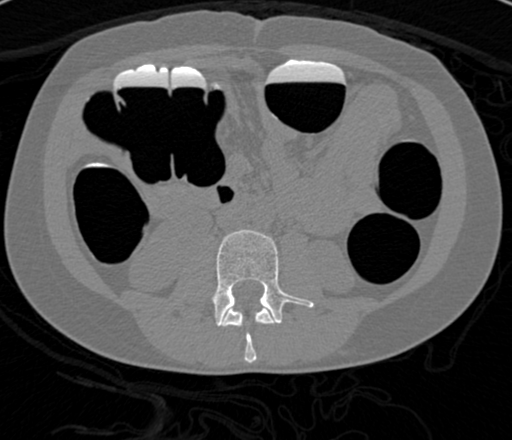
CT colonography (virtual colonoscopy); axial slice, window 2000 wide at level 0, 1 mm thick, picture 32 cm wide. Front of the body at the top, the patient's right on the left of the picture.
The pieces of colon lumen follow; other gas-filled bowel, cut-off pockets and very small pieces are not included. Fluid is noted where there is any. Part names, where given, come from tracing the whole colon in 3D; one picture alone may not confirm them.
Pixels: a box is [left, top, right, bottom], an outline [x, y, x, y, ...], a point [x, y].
Patient prone (face down): fluid settles along the anterior wall.
Height: about 5 cm above the top of the iliac crests. Colon lumen: 5 pieces.
1. Ascending colon near the hepatic flexure, on the patient's right: [74, 162, 148, 262]; 4.1 cm wide; a little fluid, tagged (660 HU), up to 4 mm deep, fluid at [84, 162, 110, 168].
2. Cecum near the ascending colon, on the patient's right: [83, 64, 224, 185]; 4.9 cm wide; about 15% fluid, tagged bright, near 630 HU, up to 17 mm deep, fluid at [116, 64, 208, 90] and [212, 84, 221, 90].
3. Transverse colon, on the patient's left: [265, 59, 345, 132]; 4.3 cm wide; 35% of it is fluid, tagged bright, near 560 HU, up to 17 mm deep, fluid at [266, 59, 345, 85].
4. Descending colon, on the patient's left: [348, 214, 419, 283]; 4.1 cm wide.
5. Transverse colon, on the patient's left: [379, 143, 440, 218]; 3.8 cm wide.